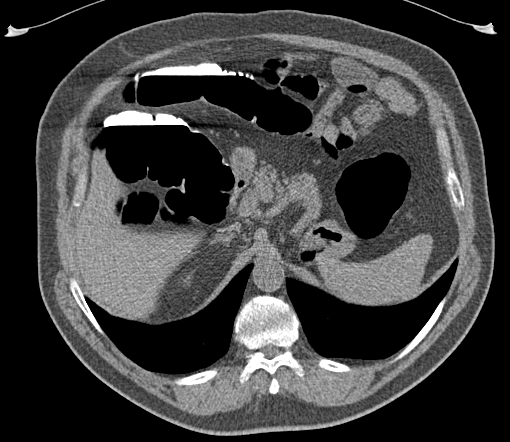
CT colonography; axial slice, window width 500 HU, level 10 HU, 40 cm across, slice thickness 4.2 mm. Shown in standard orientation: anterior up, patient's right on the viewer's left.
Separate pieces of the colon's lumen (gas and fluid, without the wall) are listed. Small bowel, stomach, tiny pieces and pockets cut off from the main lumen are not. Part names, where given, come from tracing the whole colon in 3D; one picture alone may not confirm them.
In pixels: boxes by their left, top, right and bottom edges, outlines as x,y pairs in turn, points as (x, y).
Position: prone, as the fluid layers on the anterior side.
Height: about 16 cm above the top of the iliac crests. 4 separate pieces of colon lumen.
| Part | Side | Place | Width | Content |
| --- | --- | --- | --- | --- |
| hepatic flexure running into the ascending colon | on the patient's right | outline (124,111,171,115,181,120,189,133,201,135,212,145,221,165,229,169,233,178,229,189,216,190,227,197,218,220,207,222,190,213,179,214,169,206,169,192,176,190,184,196,187,193,184,176,177,184,162,184,158,178,149,176,148,163,144,175,133,181,117,173,102,138,106,119) | 4.3 cm | 10% of it is fluid, tagged bright, near 970 HU, up to 14 mm deep, fluid at (l=105, t=111, r=185, b=128) |
| ascending colon | on the patient's right | (l=123, t=194, r=157, b=220) | 1.7 cm | no fluid |
| transverse colon | across the midline | outline (202,64,241,73,267,92,279,89,282,96,309,112,307,125,291,133,270,130,257,122,256,113,249,119,207,99,201,91,197,97,163,104,138,100,144,74) | 2.8 cm | 15% of it is fluid, tagged bright, near 790 HU, up to 11 mm deep, fluid at (l=146, t=64, r=238, b=77) |
| descending colon near the left colic (splenic) flexure | on the patient's left | (l=337, t=155, r=408, b=236) | 4.7 cm | filled with gas |
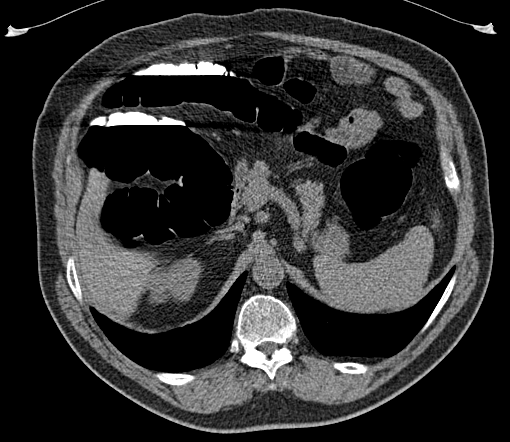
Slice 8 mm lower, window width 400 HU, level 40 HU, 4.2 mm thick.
Colon lumen: 4 pieces.
| Part | Side | Place | Width | Content |
| --- | --- | --- | --- | --- |
| hepatic flexure running into the ascending colon | on the patient's right | outline (116,112,137,112,157,120,181,122,204,141,230,175,230,182,225,183,232,192,226,217,212,225,200,216,207,228,191,235,180,235,166,226,171,236,156,243,142,232,121,233,111,229,105,219,105,207,107,200,111,205,117,191,126,189,126,202,133,188,154,191,158,212,161,196,169,206,172,203,165,193,169,187,185,186,183,173,161,178,147,167,134,177,121,180,106,173,107,158,102,167,88,162,80,147,92,123) | 4.6 cm | 5% of it is fluid, tagged (910 HU), up to 13 mm deep, fluid at (l=92, t=112, r=183, b=128) |
| transverse colon | on the patient's right | (l=105, t=86, r=120, b=106) | 1.1 cm | gas-filled, no fluid |
| transverse colon | on the patient's right | outline (204,62,223,67,236,80,246,81,259,93,294,112,298,116,294,127,285,129,284,121,279,129,261,126,259,104,253,107,253,120,203,100,183,98,172,104,145,105,138,91,137,103,125,104,123,82,136,73,156,65) | 3.1 cm | 20% of it is fluid, tagged (870 HU), up to 12 mm deep, fluid at (l=135, t=62, r=232, b=77) |
| descending colon | on the patient's left | outline (391,143,414,148,411,163,398,150,395,148,393,151,395,157,409,169,409,185,394,210,385,214,368,214,376,219,373,223,364,224,344,196,342,178,353,164,363,160,368,162,371,159,368,154,374,147) | 4.2 cm | gas only |
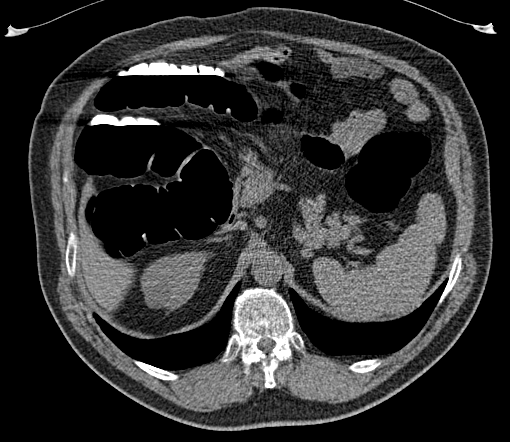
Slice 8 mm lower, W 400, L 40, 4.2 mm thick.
4 separate pieces of colon lumen.
| Part | Side | Place | Width | Content |
| --- | --- | --- | --- | --- |
| hepatic flexure | on the patient's right | (l=76, t=115, r=198, b=176) | 4.2 cm | 10% of it is fluid, contrast-tagged, about 900 HU, up to 10 mm deep, fluid at (l=91, t=115, r=158, b=127) |
| ascending colon near the hepatic flexure | on the patient's right | outline (204,151,213,154,230,183,230,207,225,219,218,222,209,215,207,218,215,225,213,229,196,238,185,237,173,226,176,238,151,242,144,230,139,235,143,245,138,249,125,254,117,247,116,254,111,252,109,243,93,229,98,196,128,186,132,190,136,186,151,187,157,197,160,189,169,194,168,185,182,183,184,168) | 4.1 cm | no fluid |
| transverse colon | on the patient's right | outline (152,63,178,68,204,66,220,71,224,81,242,89,253,102,254,116,240,119,233,115,229,105,217,111,212,102,203,105,191,101,186,92,179,104,130,106,126,102,123,107,113,109,97,106,102,89,122,72) | 3.4 cm | 20% of it is fluid, contrast-tagged, about 810 HU, up to 12 mm deep, fluid at (l=120, t=63, r=222, b=78) |
| descending colon | on the patient's left | (l=347, t=134, r=427, b=210) | 3.7 cm | no fluid |